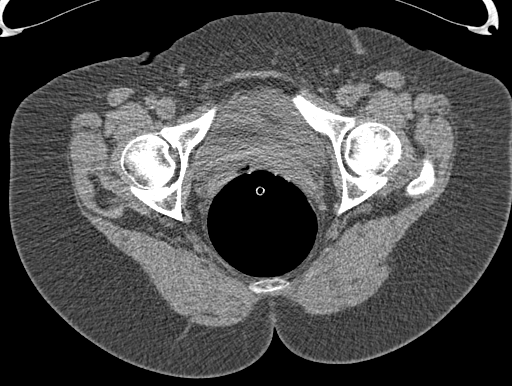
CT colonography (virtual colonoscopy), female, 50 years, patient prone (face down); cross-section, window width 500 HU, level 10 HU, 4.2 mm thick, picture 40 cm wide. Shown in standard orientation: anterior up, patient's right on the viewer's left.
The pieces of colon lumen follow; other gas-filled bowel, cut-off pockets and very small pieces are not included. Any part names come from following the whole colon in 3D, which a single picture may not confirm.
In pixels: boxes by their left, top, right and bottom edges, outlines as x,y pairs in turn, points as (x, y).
Level: about 14 cm below the top of the iliac crests. One piece of colon lumen.
1. Rectum, across the midline: (l=208, t=172, r=315, b=275); 7.7 cm wide; gas only.